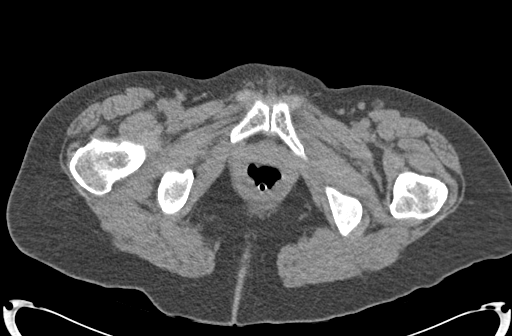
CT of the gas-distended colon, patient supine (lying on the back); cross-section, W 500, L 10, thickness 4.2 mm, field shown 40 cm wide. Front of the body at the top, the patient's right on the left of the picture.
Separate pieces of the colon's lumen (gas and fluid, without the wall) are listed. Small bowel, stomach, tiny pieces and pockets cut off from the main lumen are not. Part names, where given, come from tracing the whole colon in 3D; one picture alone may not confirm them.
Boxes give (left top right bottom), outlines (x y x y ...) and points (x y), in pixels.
The slice lies about 18 cm below the top of the iliac crests. Colon lumen: one piece.
1. Rectum, near the midline: outline (251 165 256 170 274 170 277 172 279 176 269 186 262 179 257 183 255 178 249 173 249 168); 1.1 cm wide; gas only.